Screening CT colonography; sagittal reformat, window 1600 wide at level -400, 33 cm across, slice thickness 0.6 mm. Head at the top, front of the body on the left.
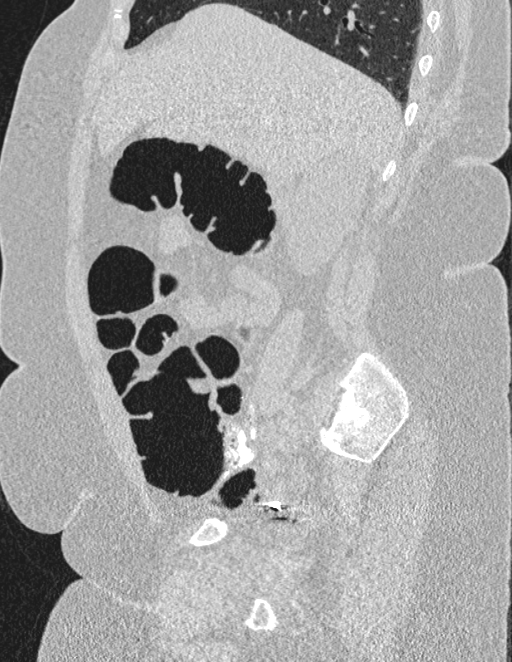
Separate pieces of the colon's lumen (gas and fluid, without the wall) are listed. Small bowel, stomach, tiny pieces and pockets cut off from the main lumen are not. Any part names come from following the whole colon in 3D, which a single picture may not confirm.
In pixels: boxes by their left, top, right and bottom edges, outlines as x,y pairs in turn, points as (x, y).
Position: supine, as the fluid layers on the posterior side.
The plane lies 6 cm right of the midline. The open lumen of the colon shows in 6 places.
Loop of colon at (l=88, t=246, r=153, b=314): 3.9 cm wide, no fluid. Loop of colon at outline (152,138,194,144,198,152,206,146,217,148,230,158,224,165,226,170,236,161,246,166,245,174,238,180,240,186,246,184,251,172,259,175,270,198,266,208,274,217,268,239,255,239,240,254,218,248,208,236,216,229,217,216,212,215,204,230,200,230,191,221,194,214,185,215,182,176,178,171,172,176,176,197,169,208,155,194,149,197,154,203,149,210,117,199,110,187,118,161,130,144): 3.5 cm wide, no fluid. Loop of colon at outline (180,347,189,349,205,374,186,377,185,381,191,392,201,396,209,393,207,406,218,417,216,430,241,431,245,444,255,453,246,463,216,478,199,495,180,495,178,488,167,491,149,483,142,464,147,457,138,452,130,420,149,421,154,412,131,414,123,402,135,384,148,382,161,373,158,368): 4.9 cm wide, about 10% fluid, tagged (500 HU), up to 24 mm deep, fluid at (l=218, t=431, r=255, b=478). Loop of colon at (l=160, t=275, r=175, b=294): 0.9 cm wide, no fluid. Loop of colon at outline (212,335,226,340,236,350,238,365,231,375,227,377,215,377,196,348,198,343,203,343): 2.0 cm wide, no fluid. Loop of colon at (l=218, t=386, r=239, b=410): 1.0 cm wide, a trace of fluid.